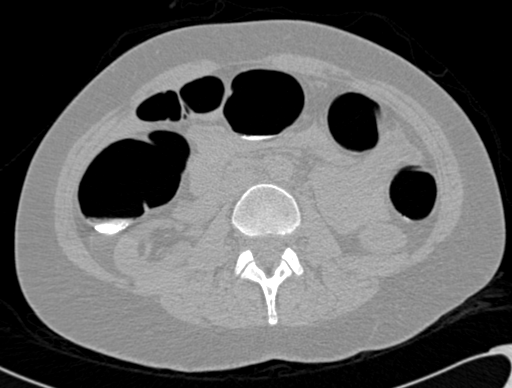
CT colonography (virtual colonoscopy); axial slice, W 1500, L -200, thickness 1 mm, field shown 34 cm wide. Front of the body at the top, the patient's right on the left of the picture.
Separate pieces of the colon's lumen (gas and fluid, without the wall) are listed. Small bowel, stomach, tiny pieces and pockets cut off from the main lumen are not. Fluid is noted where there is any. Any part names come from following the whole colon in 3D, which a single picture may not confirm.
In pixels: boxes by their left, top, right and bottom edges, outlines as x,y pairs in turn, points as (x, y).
Patient supine (face up): fluid settles along the posterior wall.
The slice lies about 7 cm above the top of the iliac crests. The open lumen of the colon shows in 4 places.
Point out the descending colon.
On the patient's left, (l=390, t=168, r=435, b=218), 3.0 cm wide.
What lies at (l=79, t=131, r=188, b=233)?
Cecum near the ascending colon, 4.4 cm wide, fluid fills about 5%, tagged (590 HU), up to 11 mm deep, fluid at (l=107, t=217, r=133, b=233).
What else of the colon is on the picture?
Transverse colon, near the midline, (l=224, t=70, r=303, b=140), 4.3 cm wide, fluid fills about 5%, tagged bright, near 470 HU, up to 6 mm deep, fluid at (l=237, t=132, r=270, b=140).
Transverse colon, on the patient's left, (l=328, t=93, r=377, b=150), 3.1 cm wide.
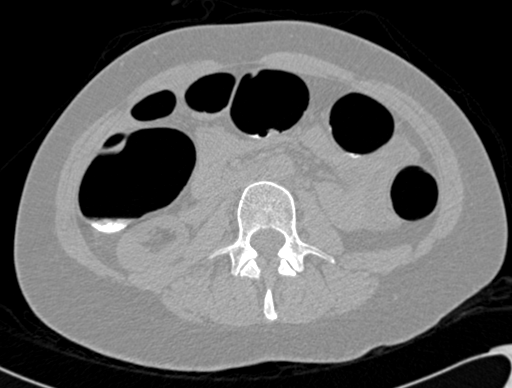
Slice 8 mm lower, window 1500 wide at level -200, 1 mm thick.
The open lumen of the colon shows in 5 places.
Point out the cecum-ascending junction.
Cecum near the ascending colon, on the patient's right, (l=79, t=128, r=195, b=233), 4.8 cm wide, about 5% fluid, tagged (640 HU), up to 11 mm deep, fluid at (l=87, t=217, r=133, b=233); on the patient's right, (l=104, t=134, r=123, b=146), 0.6 cm wide.
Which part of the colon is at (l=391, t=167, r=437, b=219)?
Descending colon, 3.1 cm wide.
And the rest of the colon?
Transverse colon, near the midline, (l=231, t=70, r=308, b=137), 3.9 cm wide.
Transverse colon, on the patient's left, (l=330, t=93, r=393, b=153), 3.7 cm wide.
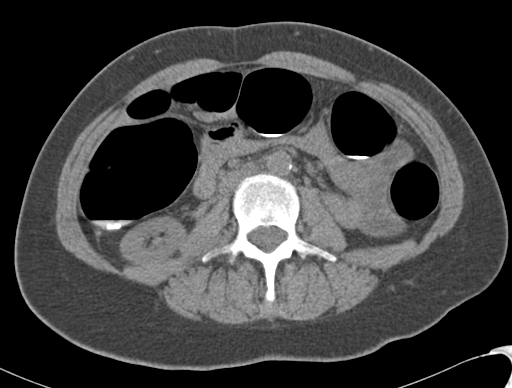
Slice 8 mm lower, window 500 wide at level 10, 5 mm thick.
Colon lumen: 4 pieces.
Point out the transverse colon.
Near the midline, (l=238, t=69, r=309, b=132), 4.2 cm wide, gas, with bright residue at its wall; on the patient's left, (l=332, t=93, r=384, b=159), 3.5 cm wide, a little fluid, contrast-tagged, about 560 HU, up to 4 mm deep, fluid at (l=349, t=154, r=368, b=159).
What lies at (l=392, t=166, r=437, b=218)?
Descending colon, 3.0 cm wide.
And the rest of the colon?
Cecum near the ascending colon, on the patient's right, (l=82, t=120, r=196, b=230), 5.0 cm wide, about 5% fluid, near 130 HU, up to 9 mm deep, fluid at (l=89, t=217, r=135, b=230).